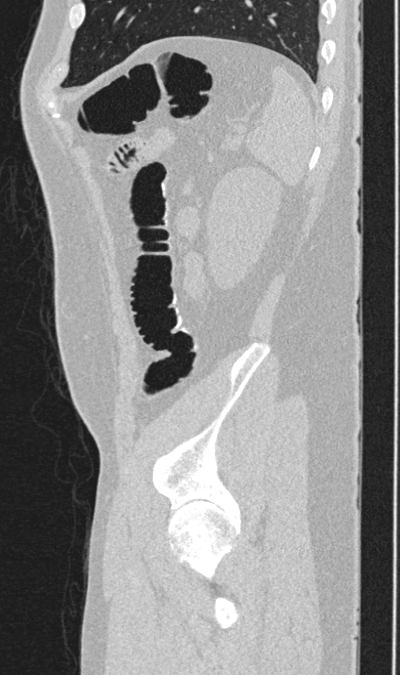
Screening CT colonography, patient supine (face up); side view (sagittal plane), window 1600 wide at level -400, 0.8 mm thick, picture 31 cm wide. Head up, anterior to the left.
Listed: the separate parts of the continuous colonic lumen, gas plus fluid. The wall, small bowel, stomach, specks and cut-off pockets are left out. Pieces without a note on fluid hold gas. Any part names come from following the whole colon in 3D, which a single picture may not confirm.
Positions are pixels; a box gives two corners and an outline is an SVG path.
The plane lies 9 cm left of the midline. 5 separate pieces of colon lumen.
| Part | Place | Width | Content |
| --- | --- | --- | --- |
| loop of colon | outline M145 64L153 70L159 98L152 109L145 110L143 119L131 121L133 130L126 133L96 132L88 125L87 130L84 129L78 120L80 113L87 122L84 101L122 76L129 79L130 70Z | 3.6 cm | gas |
| loop of colon | x1=131 y1=163 x2=167 y2=225 | 2.5 cm | about 5% fluid, tagged (310 HU), up to 4 mm deep, fluid at x1=161 y1=185 x2=165 y2=195 and x1=163 y1=203 x2=167 y2=216 |
| loop of colon | outline M143 255L168 256V285L172 297L166 307L173 309L176 322L169 332L189 336L192 346L188 351L194 352L186 375L153 392L146 391L148 385L144 380L149 367L172 352L167 348L155 349L154 343H147L145 335L139 332L142 327L136 326L134 315L138 312L131 304L135 299L131 287L135 285L132 280L137 274L138 258Z | 2.8 cm | gas, with bright residue at its wall |
| loop of colon | x1=139 y1=227 x2=167 y2=250 | 1.1 cm | gas |
| loop of colon | x1=164 y1=53 x2=211 y2=117 | 3.0 cm | gas |